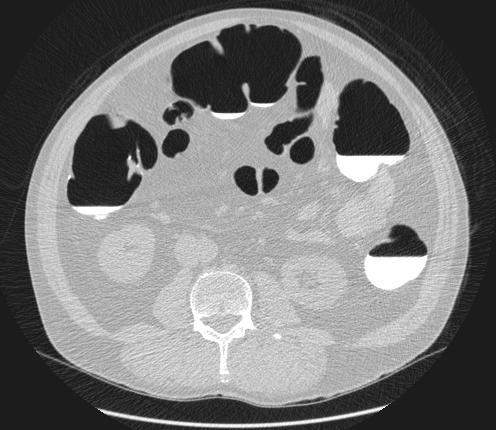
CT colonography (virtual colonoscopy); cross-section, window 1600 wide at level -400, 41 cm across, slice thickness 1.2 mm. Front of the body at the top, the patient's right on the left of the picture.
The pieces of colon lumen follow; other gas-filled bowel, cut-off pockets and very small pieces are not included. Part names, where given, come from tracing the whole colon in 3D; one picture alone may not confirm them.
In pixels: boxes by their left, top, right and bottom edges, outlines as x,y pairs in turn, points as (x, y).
Patient supine (lying on the back): fluid settles along the back wall.
Height: about 6 cm above the iliac crests. Colon lumen: 4 pieces.
1. Ascending colon near the cecum, on the patient's right: outline (99,115,105,116,112,129,123,128,129,121,137,124,156,147,155,161,148,168,142,163,137,143,137,161,127,154,126,180,136,174,140,177,138,185,119,208,101,218,78,211,68,197,69,180,75,178,72,165,76,142,88,122); 4.4 cm wide; fluid fills about 5%, tagged bright, near 880 HU, up to 12 mm deep, fluid at (l=73, t=204, r=121, b=218).
2. Transverse colon, across the midline: (l=172, t=24, r=300, b=118); 4.8 cm wide; under 5% fluid, tagged (900 HU), up to 7 mm deep, fluid at (l=213, t=111, r=242, b=118).
3. Transverse colon, on the patient's left: (l=333, t=80, r=409, b=180); 5.3 cm wide; fluid fills about 20%, tagged bright, near 860 HU, up to 23 mm deep, fluid at (l=337, t=153, r=403, b=180).
4. Descending colon, on the patient's left: (l=369, t=226, r=426, b=288); 3.6 cm wide; about 60% fluid, tagged bright, near 880 HU, up to 29 mm deep, fluid at (l=369, t=254, r=425, b=288).